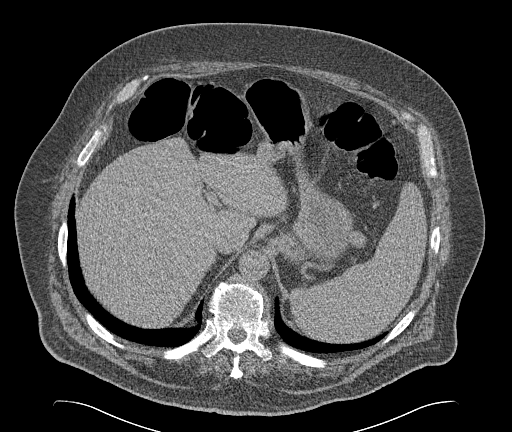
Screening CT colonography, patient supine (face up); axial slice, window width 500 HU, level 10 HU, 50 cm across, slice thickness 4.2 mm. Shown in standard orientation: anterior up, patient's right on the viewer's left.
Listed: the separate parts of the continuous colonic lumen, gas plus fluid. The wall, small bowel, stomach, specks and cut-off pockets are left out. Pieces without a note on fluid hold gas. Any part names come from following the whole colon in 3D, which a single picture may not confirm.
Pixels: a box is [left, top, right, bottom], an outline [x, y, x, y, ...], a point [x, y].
Height: about 18 cm above the top of the iliac crests. Colon lumen: 5 pieces.
1. Colonic loop, on the patient's right: [130, 79, 188, 140]; 4.1 cm wide.
2. Colonic loop, near the midline: [188, 85, 251, 151]; 4.2 cm wide.
3. Colonic loop, on the patient's right: [192, 87, 200, 101]; 0.5 cm wide.
4. Colonic loop, on the patient's left: outline [347, 103, 355, 104, 362, 109, 355, 119, 356, 123, 360, 123, 364, 117, 369, 116, 380, 132, 373, 139, 347, 149, 337, 144, 340, 138, 336, 133, 330, 139, 325, 132, 325, 128, 333, 114]; 2.5 cm wide.
5. Colonic loop, on the patient's left: outline [382, 140, 385, 142, 383, 141, 381, 143, 382, 144, 388, 144, 393, 150, 392, 157, 396, 164, 394, 175, 388, 178, 379, 174, 370, 175, 366, 169, 361, 170, 358, 168, 358, 166, 366, 161, 366, 157, 360, 157, 360, 155]; 2.7 cm wide.